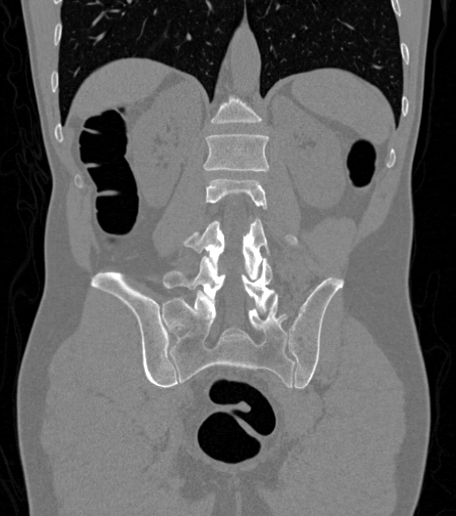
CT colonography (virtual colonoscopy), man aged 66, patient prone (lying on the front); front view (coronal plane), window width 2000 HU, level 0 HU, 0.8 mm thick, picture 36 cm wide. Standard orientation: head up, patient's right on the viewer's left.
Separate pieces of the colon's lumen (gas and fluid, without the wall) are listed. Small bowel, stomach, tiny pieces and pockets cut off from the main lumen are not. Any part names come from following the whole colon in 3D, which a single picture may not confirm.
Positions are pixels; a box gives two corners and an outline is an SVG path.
4 separate pieces of colon lumen.
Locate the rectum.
Near the midline, x1=198 y1=413 x2=259 y2=462, 3.3 cm wide, no fluid; rectum near the sigmoid colon, near the midline, outline M223 380L246 384L257 390L266 399L274 417V426L269 433L258 432L234 413L235 411L243 413L251 411V406L243 399L237 402L221 403L215 402L211 398L212 386Z, 1.9 cm wide, no fluid.
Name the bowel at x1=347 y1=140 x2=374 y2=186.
Descending colon, 2.0 cm wide, gas only.
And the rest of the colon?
Right colic (hepatic) flexure running into the ascending colon, on the patient's right, outline M107 111L116 112L123 121L126 137L123 157L136 187L135 220L124 233L103 229L96 207L98 197H112L120 192L111 188L97 190L88 169L100 164L81 159L82 132L100 133L85 127L86 121Z, 2.9 cm wide, no fluid.